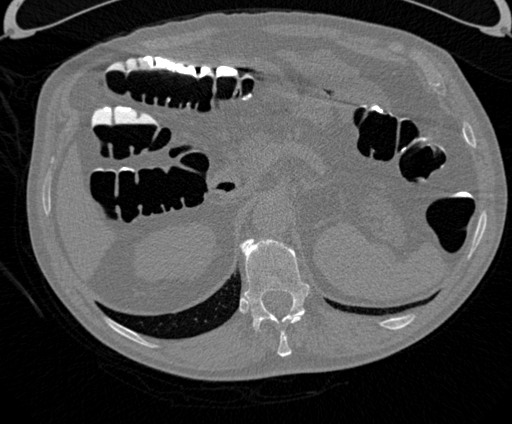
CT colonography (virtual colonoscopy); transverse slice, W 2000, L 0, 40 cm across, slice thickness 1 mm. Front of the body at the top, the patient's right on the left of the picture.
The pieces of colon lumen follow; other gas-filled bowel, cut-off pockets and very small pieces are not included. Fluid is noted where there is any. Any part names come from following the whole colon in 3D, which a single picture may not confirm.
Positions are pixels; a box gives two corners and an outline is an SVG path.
Patient prone: fluid settles along the anterior wall.
The slice lies about 13 cm above the iliac crests. The open lumen of the colon shows in 9 places.
1. Ascending colon near the hepatic flexure, on the patient's right: outline M192 153L204 155L208 162L203 178L206 191L201 202L195 205L187 206L181 196L179 208L172 205L166 210L161 203L162 211L143 214V205L139 203L137 214L125 221L118 204L114 205L116 218H113L93 197L91 176L98 168L116 171L113 180L116 198L123 167L132 169L136 185L142 169L158 168L167 174L176 167L200 176L202 172L181 161Z; 2.6 cm wide; under 5% fluid, tagged bright, near 310 HU, up to 4 mm deep, fluid at x1=120 y1=167 x2=129 y2=172 and x1=98 y1=168 x2=110 y2=172.
2. Transverse colon running into the hepatic flexure, on the patient's right: outline M105 106H124L138 113L148 114L158 125L155 126L150 142L156 139L163 128L169 130V139L159 148L149 150L146 146L138 153H134L135 147L130 144L128 155L121 158L114 157V146L108 141V155L104 156L101 153L104 142L94 130L92 117L96 110Z; 3.1 cm wide; fluid fills about 40%, tagged (840 HU), up to 17 mm deep, fluid at x1=92 y1=106 x2=158 y2=127.
3. Transverse colon, on the patient's right: outline M145 56L193 64L196 69L208 65L214 71L218 66H230L236 70L231 95L217 97V79L212 77L210 107L202 111L198 109V101L191 107L192 102L188 100L183 107L182 100L176 107L169 106L172 98L169 95L163 105L155 95L152 103H148L145 92L140 94L141 100H137L127 89L119 93L109 87L106 76L110 66Z; 3.0 cm wide; about 35% fluid, tagged (1270 HU), up to 20 mm deep, fluid at x1=107 y1=56 x2=236 y2=80.
4. Hepatic flexure, on the patient's right: x1=169 y1=147 x2=188 y2=156; 0.6 cm wide.
5. Transverse colon, near the midline: x1=242 y1=75 x2=253 y2=94; 0.9 cm wide; gas, with bright residue at its wall.
6. Transverse colon, on the patient's left: x1=354 y1=105 x2=396 y2=160; 2.7 cm wide; 10% of it is fluid, contrast-tagged, about 760 HU, up to 8 mm deep, fluid at x1=362 y1=105 x2=387 y2=114.
7. Transverse colon, on the patient's left: outline M403 121H410L415 126L417 135L406 145H403L398 150L400 143L401 124Z; 1.2 cm wide.
8. Transverse colon, on the patient's left: outline M419 138L429 139L432 157L434 158L438 154L443 153L444 161L437 168L431 170L426 177L421 175L416 176L414 181L409 180L402 174L400 159L402 155L412 147L422 149L427 146V144L424 141L419 140Z; 2.2 cm wide; fluid fills about 5%, tagged (380 HU), up to 7 mm deep, fluid at x1=419 y1=138 x2=430 y2=146.
9. Descending colon, on the patient's left: outline M458 192L471 194L474 208L466 225L461 229L465 231L461 245L451 252L442 246L438 235L427 220L426 213L434 202L448 199L451 194Z; 2.8 cm wide; about 5% fluid, contrast-tagged, about 1120 HU, up to 5 mm deep, fluid at x1=450 y1=192 x2=471 y2=198.